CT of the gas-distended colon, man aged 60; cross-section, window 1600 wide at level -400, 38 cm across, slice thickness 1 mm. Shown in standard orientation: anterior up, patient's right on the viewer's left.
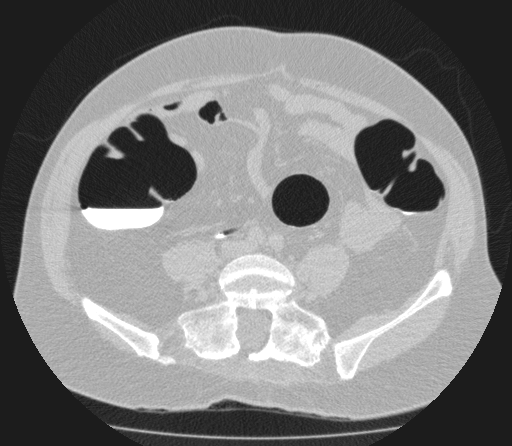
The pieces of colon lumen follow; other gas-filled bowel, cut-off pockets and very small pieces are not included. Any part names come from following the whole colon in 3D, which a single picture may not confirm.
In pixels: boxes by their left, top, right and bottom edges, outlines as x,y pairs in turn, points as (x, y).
Patient supine (lying on the back): fluid settles along the back wall.
Height: about 2 cm below the iliac crests. 3 separate pieces of colon lumen.
1. Ascending colon near the cecum, on the patient's right: outline (144,115,156,118,168,140,189,154,195,167,193,183,175,199,163,197,151,185,147,194,159,202,161,212,150,225,97,227,86,218,79,200,84,170,98,147,107,149,103,155,106,158,125,157,109,140,119,128,126,128,138,141,143,141,132,124); 5.0 cm wide; about 20% fluid, tagged (1160 HU), up to 19 mm deep, fluid at (l=83, t=205, r=161, b=229).
2. Sigmoid colon, on the patient's left: (l=272, t=175, r=328, b=225); 3.8 cm wide; gas-filled, no fluid.
3. Sigmoid-descending junction, on the patient's left: outline (384,120,400,124,414,138,412,146,400,153,403,160,414,155,407,170,415,171,418,160,424,160,442,185,443,195,428,213,401,212,400,207,385,200,395,179,381,191,371,188,361,171,355,153,356,139,364,129); 3.4 cm wide; a little fluid, contrast-tagged, about 300 HU, up to 4 mm deep, fluid at (l=403, t=211, r=417, b=215).